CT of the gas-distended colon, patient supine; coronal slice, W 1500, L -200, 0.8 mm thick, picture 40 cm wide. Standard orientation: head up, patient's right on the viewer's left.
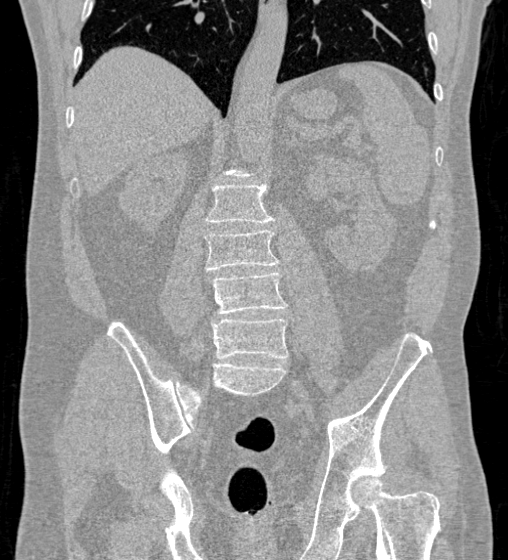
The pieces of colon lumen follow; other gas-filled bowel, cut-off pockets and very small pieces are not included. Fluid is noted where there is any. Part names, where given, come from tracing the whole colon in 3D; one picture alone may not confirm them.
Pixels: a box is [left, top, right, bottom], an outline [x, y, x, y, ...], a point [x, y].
The open lumen of the colon shows in 2 places.
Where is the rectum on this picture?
Near the midline, [228, 468, 266, 513], 2.8 cm wide; near the midline, [236, 418, 273, 450], 2.2 cm wide.